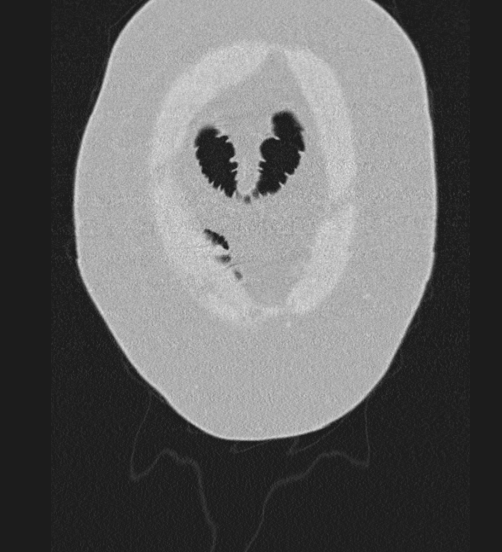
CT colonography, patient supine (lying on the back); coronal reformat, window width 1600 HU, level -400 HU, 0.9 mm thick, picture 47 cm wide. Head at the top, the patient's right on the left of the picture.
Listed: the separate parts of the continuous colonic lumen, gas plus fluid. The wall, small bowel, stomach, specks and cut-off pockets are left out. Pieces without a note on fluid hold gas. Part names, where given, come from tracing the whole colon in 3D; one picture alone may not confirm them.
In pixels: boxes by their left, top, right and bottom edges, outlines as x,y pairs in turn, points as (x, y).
Colon lumen: 2 pieces.
1. Transverse colon, on the patient's right: outline (208,129,215,130,215,137,226,136,227,138,224,141,230,143,233,148,233,155,228,161,230,163,235,162,236,167,230,171,236,172,233,177,235,188,230,196,226,194,224,187,221,188,220,183,215,187,214,181,209,181,209,177,202,171,203,168,197,157,199,148,196,144,197,139,202,131); 3.0 cm wide.
2. Transverse colon, on the patient's left: outline (280,113,289,113,295,125,300,128,303,149,297,150,299,158,292,172,283,172,285,181,278,181,279,186,275,191,267,190,262,194,258,190,262,175,260,171,263,170,260,164,266,160,261,146,271,138,280,139,275,134,276,125,273,121,276,114); 3.0 cm wide.